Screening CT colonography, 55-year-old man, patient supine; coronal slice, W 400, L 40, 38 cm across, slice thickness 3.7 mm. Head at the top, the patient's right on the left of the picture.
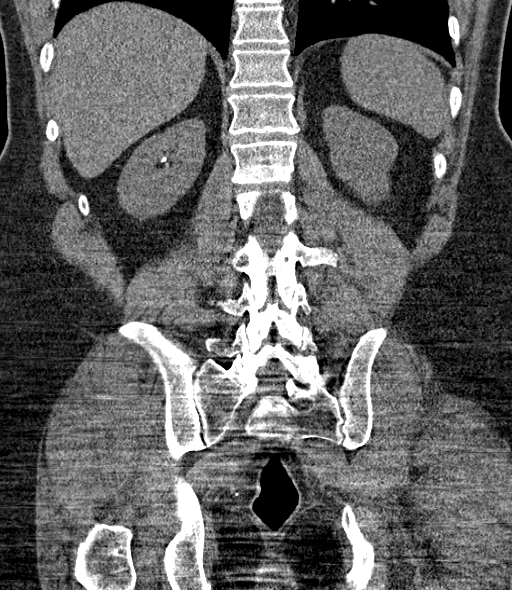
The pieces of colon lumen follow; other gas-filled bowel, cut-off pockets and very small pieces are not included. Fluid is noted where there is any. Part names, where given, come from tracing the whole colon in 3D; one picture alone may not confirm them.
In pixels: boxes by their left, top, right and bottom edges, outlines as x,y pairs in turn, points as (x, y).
The open lumen of the colon shows in one place.
1. Rectum, near the midline: outline (276,459,296,493,296,503,277,528,273,529,255,510,254,504,262,493,263,475,270,464,276,462); 2.6 cm wide.